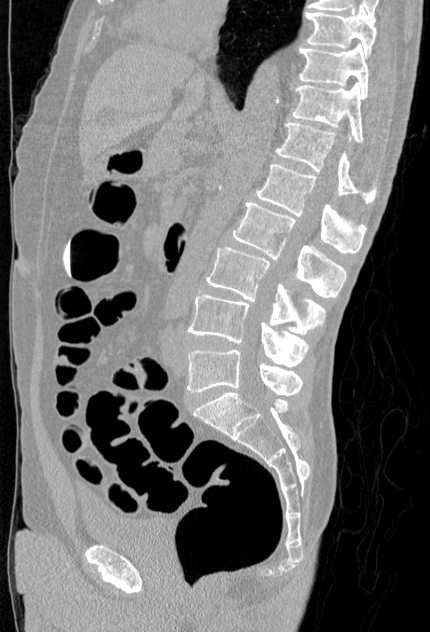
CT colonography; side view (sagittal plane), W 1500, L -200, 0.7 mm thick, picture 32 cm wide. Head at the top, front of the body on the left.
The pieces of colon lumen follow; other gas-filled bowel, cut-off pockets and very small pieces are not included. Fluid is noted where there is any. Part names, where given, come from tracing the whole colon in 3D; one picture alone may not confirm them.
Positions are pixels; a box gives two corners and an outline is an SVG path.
The fluid lies against the front wall of the bowel, so the patient is prone.
The plane lies in the midline. Colon lumen: 4 pieces.
1. Transverse colon: x1=64 y1=230 x2=118 y2=280; 3.4 cm wide; fluid fills about 10%, tagged bright, near 790 HU, up to 7 mm deep, fluid at x1=64 y1=243 x2=73 y2=277.
2. Sigmoid colon: outline M100 391L124 399L116 419L129 428L128 433L113 438L109 445L113 448L128 439L140 441L149 454L140 465L156 462L157 467L171 473L173 481L185 486L187 495L174 510L148 507V492L139 494L125 483L119 476L117 464L108 461L93 443L86 413L89 399Z; 2.4 cm wide.
3. Sigmoid colon: outline M158 400L171 403L177 410V416L170 424V428H176L184 423L192 432L188 447L178 460L173 462L162 460L154 452L138 423L139 415L148 406L145 403Z; 2.4 cm wide.
4. Rectum near the sigmoid colon: x1=175 y1=441 x2=281 y2=585; 5.8 cm wide.